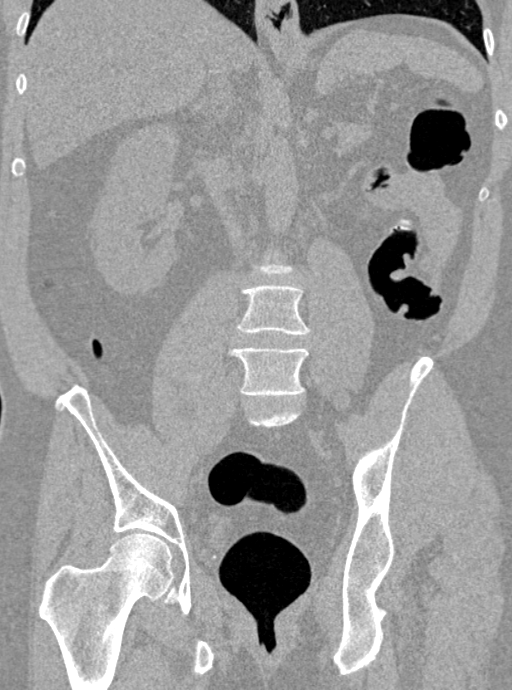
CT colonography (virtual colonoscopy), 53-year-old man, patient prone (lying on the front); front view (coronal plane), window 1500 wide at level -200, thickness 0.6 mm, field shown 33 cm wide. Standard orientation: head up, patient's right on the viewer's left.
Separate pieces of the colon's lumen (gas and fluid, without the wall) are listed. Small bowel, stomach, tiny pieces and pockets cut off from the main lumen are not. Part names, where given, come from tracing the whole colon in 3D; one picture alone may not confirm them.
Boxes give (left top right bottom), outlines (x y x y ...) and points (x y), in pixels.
4 separate pieces of colon lumen.
| Part | Side | Place | Width | Content |
| --- | --- | --- | --- | --- |
| sigmoid colon near the rectum | near the midline | (209 452 304 511) | 2.6 cm | almost all gas |
| rectum | near the midline | outline (255 533 269 533 293 545 306 559 310 574 304 591 274 616 275 644 269 651 260 642 256 618 220 578 220 567 229 550 240 539) | 4.8 cm | no fluid |
| descending colon | on the patient's left | outline (402 226 410 227 414 233 413 253 404 252 401 255 404 267 391 270 388 277 398 282 413 278 430 289 429 297 440 299 437 311 424 318 406 317 409 305 405 302 393 311 371 282 369 265 373 255) | 1.7 cm | a trace of fluid |
| descending colon near the splenic flexure | on the patient's left | (408 111 469 170) | 3.4 cm | no fluid |